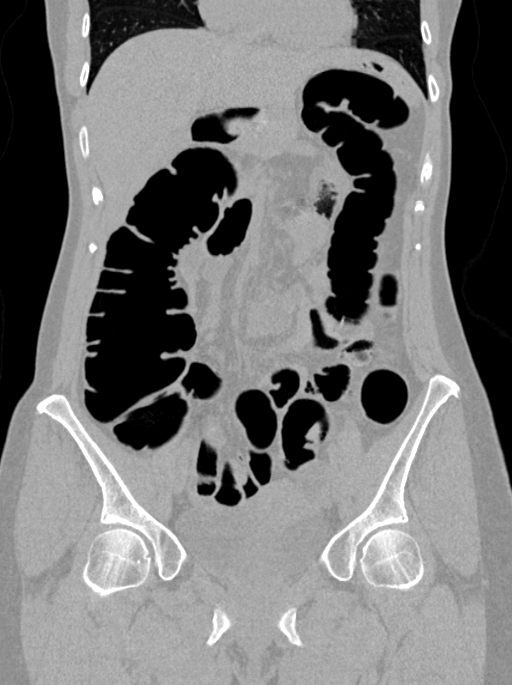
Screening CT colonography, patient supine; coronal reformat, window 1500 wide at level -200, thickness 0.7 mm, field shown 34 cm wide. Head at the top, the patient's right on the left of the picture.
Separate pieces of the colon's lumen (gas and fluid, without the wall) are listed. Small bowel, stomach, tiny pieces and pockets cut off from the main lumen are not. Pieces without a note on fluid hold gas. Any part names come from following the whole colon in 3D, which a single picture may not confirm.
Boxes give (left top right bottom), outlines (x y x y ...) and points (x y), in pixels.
The open lumen of the colon shows in 7 places.
1. Ascending colon near the cecum, on the patient's right: outline (190 148 218 151 235 177 232 192 224 186 221 197 211 196 217 205 214 222 205 231 192 225 196 237 171 252 176 262 166 267 173 272 167 279 175 281 169 288 182 289 186 303 164 312 190 316 195 338 186 350 159 354 162 360 184 360 173 381 100 421 85 401 85 390 97 392 85 363 98 352 87 347 101 342 87 340 87 323 89 316 106 313 90 312 97 292 127 291 98 288 101 273 133 272 105 266 107 243 123 226 139 240 154 242 127 222 130 208 157 172 176 175 173 160); 4.6 cm wide.
2. Cecum near the ascending colon, on the patient's right: outline (173 394 185 402 186 411 175 433 167 440 152 447 146 443 140 448 119 440 114 431 116 425 126 422 130 414 138 408 152 405 159 399); 2.6 cm wide.
3. Sigmoid colon, near the midline: (236 390 276 447); 2.2 cm wide.
4. Sigmoid colon, on the patient's left: outline (297 400 312 400 322 407 322 419 326 423 326 430 321 439 324 431 323 422 317 419 310 426 303 436 306 441 301 447 312 451 313 456 296 467 290 468 286 465 286 462 290 461 286 458 283 447 282 429 283 420 289 407); 1.9 cm wide.
5. Splenic flexure running into the transverse colon, on the patient's left: outline (332 69 383 81 407 108 405 120 384 127 379 119 368 122 354 114 346 97 336 106 314 104 374 133 394 175 389 216 372 237 376 259 366 271 371 275 366 306 358 318 342 314 339 320 326 304 336 297 328 276 329 249 347 196 366 192 354 181 372 175 350 174 337 153 344 141 328 144 322 137 328 125 313 131 303 120 306 85); 2.9 cm wide.
6. Sigmoid-descending junction, on the patient's left: (362 370 406 423); 3.0 cm wide.
7. Descending colon, on the patient's left: (380 275 395 304); 0.9 cm wide.